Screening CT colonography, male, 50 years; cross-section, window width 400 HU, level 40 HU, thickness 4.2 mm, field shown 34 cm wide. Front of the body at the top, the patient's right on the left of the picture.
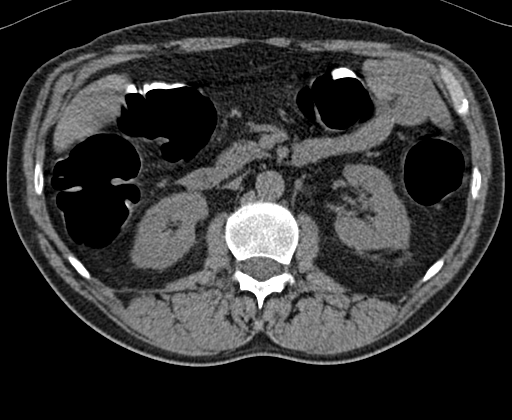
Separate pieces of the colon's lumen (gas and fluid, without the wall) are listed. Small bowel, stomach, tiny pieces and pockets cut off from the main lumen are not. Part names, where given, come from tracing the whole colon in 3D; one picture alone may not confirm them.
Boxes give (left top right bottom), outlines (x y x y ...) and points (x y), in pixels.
Position: prone, as the fluid layers on the anterior side.
Height: about 9 cm above the iliac crests. 5 separate pieces of colon lumen.
1. Hepatic flexure, on the patient's right: (53 135 138 236); 3.0 cm wide; gas-filled, no fluid.
2. Transverse colon, on the patient's right: (121 83 215 159); 3.4 cm wide; fluid fills about 10%, contrast-tagged, about 410 HU, fluid at (127 83 184 96).
3. Transverse colon, on the patient's left: (299 92 311 113); 0.7 cm wide; gas-filled, no fluid.
4. Transverse colon, on the patient's left: (314 69 367 127); 2.6 cm wide; 10% of it is fluid, tagged bright, near 770 HU, up to 8 mm deep, fluid at (331 69 355 80).
5. Descending colon, on the patient's left: (406 141 462 203); 3.5 cm wide; filled with gas.